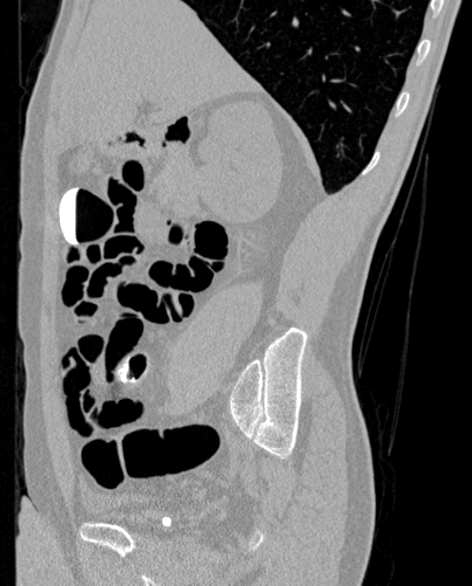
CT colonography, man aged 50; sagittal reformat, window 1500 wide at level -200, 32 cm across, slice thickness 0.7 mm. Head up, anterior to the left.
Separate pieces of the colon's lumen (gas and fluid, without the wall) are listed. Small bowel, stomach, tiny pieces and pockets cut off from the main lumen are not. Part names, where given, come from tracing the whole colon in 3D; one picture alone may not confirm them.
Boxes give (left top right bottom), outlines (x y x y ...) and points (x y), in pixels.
Position: prone, as the fluid layers on the anterior side.
The plane lies 6 cm right of the midline. Colon lumen: 3 pieces.
Transverse colon at (59 188 112 243): 3.3 cm wide, about 35% fluid, contrast-tagged, about 910 HU, up to 14 mm deep, fluid at (59 189 79 243). Sigmoid colon at (82 440 123 488): 2.3 cm wide, gas only. Sigmoid colon at (122 425 218 476): 3.0 cm wide, gas-filled, no fluid.